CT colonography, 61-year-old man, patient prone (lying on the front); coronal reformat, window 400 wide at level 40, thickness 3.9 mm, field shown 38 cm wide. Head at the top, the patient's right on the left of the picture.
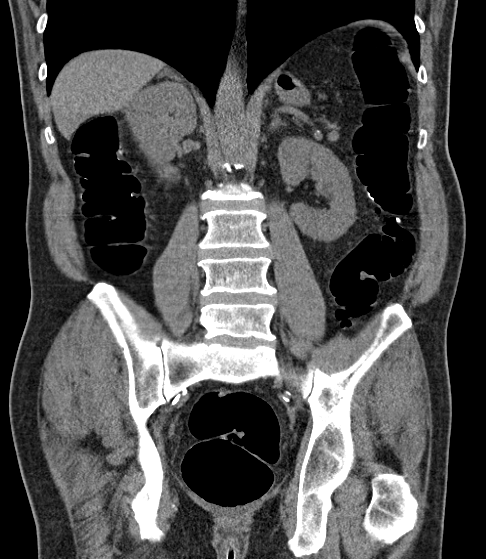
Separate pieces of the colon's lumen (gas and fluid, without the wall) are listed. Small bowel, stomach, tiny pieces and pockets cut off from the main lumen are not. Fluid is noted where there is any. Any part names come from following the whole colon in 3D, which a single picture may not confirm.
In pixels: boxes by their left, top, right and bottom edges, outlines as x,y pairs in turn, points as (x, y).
Colon lumen: 10 pieces.
Stretch from the right colic (hepatic) flexure to the cecum-ascending junction, on the patient's right, at outline (105,118,113,120,114,158,129,169,122,170,120,175,131,176,138,183,138,190,130,190,129,197,142,202,139,218,143,229,137,240,91,244,87,237,89,220,112,222,132,218,98,211,85,214,83,210,89,203,83,196,90,179,78,171,75,159,89,160,94,155,74,152,73,143,83,126): 3.2 cm wide. Cecum-ascending junction, on the patient's right, at (l=93, t=246, r=144, b=271): 1.9 cm wide. Rectum, near the midline, at (l=182, t=440, r=272, b=505): 4.7 cm wide. Rectum near the sigmoid colon, near the midline, at outline (213,393,219,399,242,393,261,400,269,407,278,427,275,461,270,462,248,448,244,429,233,427,205,437,198,437,192,432,190,419,195,406): 2.9 cm wide. Descending colon near the sigmoid colon, on the patient's left, at outline (371,235,377,235,382,244,385,237,395,245,397,241,409,245,411,250,406,264,400,262,402,269,395,274,389,269,387,277,378,277,363,267,358,268,358,281,374,282,376,292,369,292,365,297,372,301,356,312,349,309,346,303,338,302,331,282,341,262): 2.4 cm wide. Sigmoid-descending junction, on the patient's left, at (l=336, t=310, r=353, b=317): 0.6 cm wide. Descending colon near the left colic (splenic) flexure, on the patient's left, at (l=354, t=48, r=407, b=102): 3.3 cm wide. Descending colon, on the patient's left, at (l=354, t=104, r=410, b=212): 3.4 cm wide. Left colic (splenic) flexure, on the patient's left, at (l=356, t=36, r=387, b=47): 0.7 cm wide. Descending colon, on the patient's left, at (l=383, t=226, r=409, b=240): 0.7 cm wide.